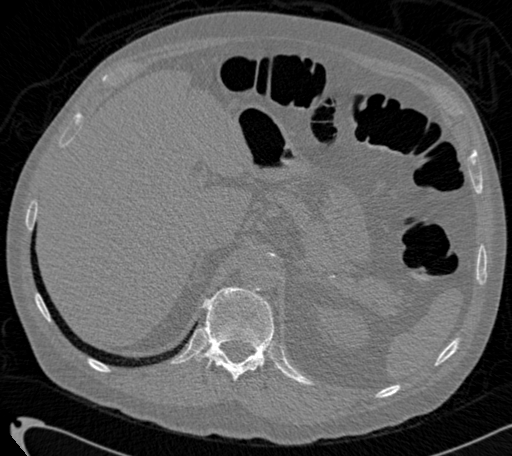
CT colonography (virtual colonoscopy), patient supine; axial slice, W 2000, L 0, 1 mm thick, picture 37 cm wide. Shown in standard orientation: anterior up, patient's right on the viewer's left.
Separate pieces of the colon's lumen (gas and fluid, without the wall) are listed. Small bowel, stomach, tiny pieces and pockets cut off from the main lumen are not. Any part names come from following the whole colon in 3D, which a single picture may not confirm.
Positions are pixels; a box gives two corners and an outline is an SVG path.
Level: about 14 cm above the top of the iliac crests. The open lumen of the colon shows in 6 places.
| Part | Side | Place | Width | Content |
| --- | --- | --- | --- | --- |
| transverse colon | near the midline | x1=221 y1=57 x2=255 y2=90 | 2.3 cm | filled with gas |
| transverse colon | near the midline | x1=257 y1=58 x2=268 y2=93 | 0.7 cm | gas only |
| transverse colon | on the patient's left | x1=271 y1=55 x2=324 y2=107 | 2.9 cm | filled with gas |
| transverse colon | on the patient's left | outline M376 94L384 97L380 105L382 108L393 99L399 104L400 110L411 109L423 115L426 118L424 134L431 123L436 124L440 131L437 139L418 153H415L417 144L404 153L385 144L371 143L369 135L359 140L355 134L358 126L354 116L355 103L361 97L356 105L360 112L367 107L368 99Z | 2.9 cm | gas-filled, no fluid |
| descending colon near the left colic (splenic) flexure | on the patient's left | x1=403 y1=223 x2=457 y2=274 | 2.9 cm | gas only |
| left colic (splenic) flexure running into the transverse colon | on the patient's left | outline M444 142L449 143L455 151L456 161L459 164L457 169L461 172L463 180L461 185L457 188L441 190L432 185L417 184L414 179L415 171L430 161L433 156H428L427 154Z | 2.3 cm | no fluid |
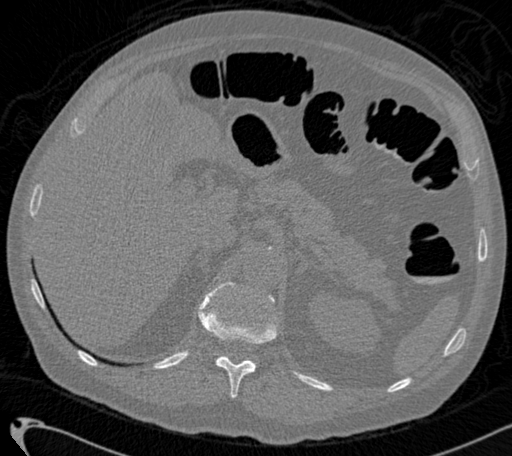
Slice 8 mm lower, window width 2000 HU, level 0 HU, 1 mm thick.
Colon lumen: 5 pieces.
| Part | Side | Place | Width | Content |
| --- | --- | --- | --- | --- |
| transverse colon | on the patient's right | x1=191 y1=62 x2=219 y2=97 | 1.9 cm | filled with gas |
| transverse colon | near the midline | x1=222 y1=53 x2=312 y2=105 | 3.3 cm | filled with gas |
| transverse colon | on the patient's left | outline M384 99L394 101L395 106L391 110L393 116L402 106H409L439 126L430 144L412 161L403 158L396 146L388 148L387 143H379L376 136L370 141L366 138L369 130V108L373 103L370 115L374 116Z | 3.0 cm | gas, with bright residue at its wall |
| descending colon near the left colic (splenic) flexure | on the patient's left | x1=406 y1=224 x2=458 y2=283 | 2.9 cm | about 15% fluid, near 200 HU, up to 7 mm deep, fluid at x1=411 y1=274 x2=453 y2=283 |
| transverse colon near the left colic (splenic) flexure | on the patient's left | outline M445 138L451 141L456 153L458 167L453 166L450 170L456 177L444 187L427 188L433 182L432 178L429 175H425L415 181L413 172L420 163L430 158L436 152L435 148Z | 1.8 cm | gas only |
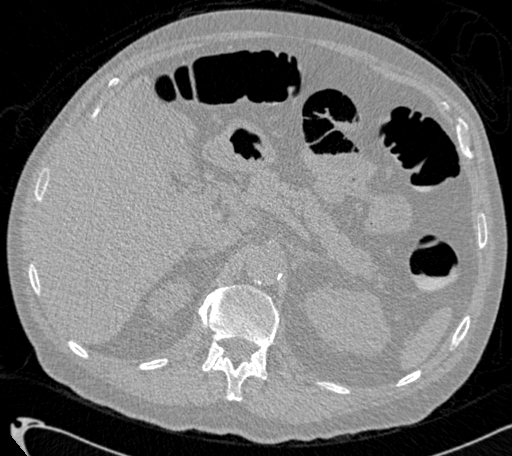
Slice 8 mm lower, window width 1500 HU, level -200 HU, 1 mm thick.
Colon lumen: 5 pieces.
| Part | Side | Place | Width | Content |
| --- | --- | --- | --- | --- |
| transverse colon | on the patient's right | x1=156 y1=76 x2=174 y2=100 | 1.3 cm | filled with gas |
| transverse colon | on the patient's right | x1=175 y1=67 x2=191 y2=98 | 1.0 cm | filled with gas |
| transverse colon | across the midline | x1=193 y1=51 x2=299 y2=103 | 3.5 cm | gas only |
| transverse colon near the left colic (splenic) flexure | on the patient's left | outline M398 107L409 109V119L418 112L420 122L430 118L440 127L454 146L458 159L456 175L446 176L434 184L412 183V175L420 172L427 158L412 167H404L398 158L401 154L391 151L396 142L392 141L387 146L386 134L381 132L382 127L392 119L393 110Z | 2.8 cm | no fluid |
| descending colon | on the patient's left | x1=410 y1=243 x2=456 y2=290 | 2.7 cm | fluid fills about 30%, near 180 HU, up to 14 mm deep, fluid at x1=412 y1=272 x2=451 y2=290 |